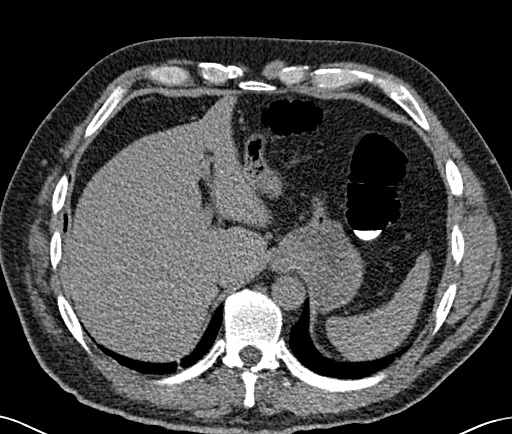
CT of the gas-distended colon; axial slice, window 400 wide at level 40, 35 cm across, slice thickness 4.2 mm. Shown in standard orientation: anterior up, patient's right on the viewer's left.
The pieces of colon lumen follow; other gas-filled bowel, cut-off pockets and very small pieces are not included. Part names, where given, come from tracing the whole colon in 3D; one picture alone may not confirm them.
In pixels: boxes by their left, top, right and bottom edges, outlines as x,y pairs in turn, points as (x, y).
The fluid lies against the back wall of the bowel, so the patient is supine.
Height: about 21 cm above the top of the iliac crests. The open lumen of the colon shows in 3 places.
| Part | Side | Place | Width | Content |
| --- | --- | --- | --- | --- |
| transverse colon | on the patient's left | (l=269, t=102, r=316, b=132) | 1.8 cm | gas-filled, no fluid |
| splenic flexure | on the patient's left | (l=347, t=184, r=398, b=239) | 2.6 cm | fluid fills about 10%, contrast-tagged, about 830 HU, up to 8 mm deep, fluid at (l=354, t=228, r=380, b=239) |
| splenic flexure | on the patient's left | (l=351, t=135, r=404, b=183) | 2.7 cm | filled with gas |